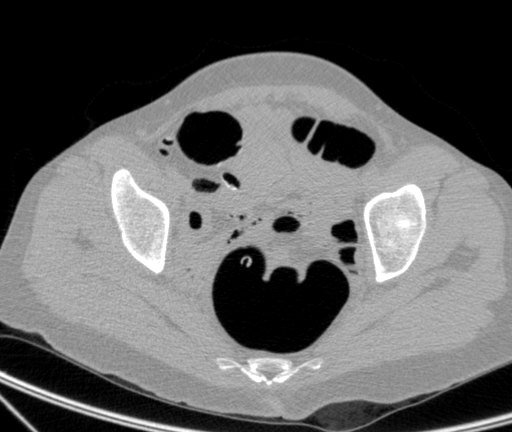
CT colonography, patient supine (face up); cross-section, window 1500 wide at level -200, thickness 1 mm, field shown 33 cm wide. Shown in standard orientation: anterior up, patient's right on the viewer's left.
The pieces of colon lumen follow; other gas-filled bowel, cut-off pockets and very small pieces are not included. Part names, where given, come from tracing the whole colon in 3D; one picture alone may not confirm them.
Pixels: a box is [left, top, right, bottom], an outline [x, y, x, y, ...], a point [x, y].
The slice lies about 10 cm below the iliac crests. 4 separate pieces of colon lumen.
Cecum, near the midline, at [178, 112, 241, 164]: 3.2 cm wide, gas-filled, no fluid. Rectum near the sigmoid colon, near the midline, at [213, 248, 348, 352]: 4.6 cm wide, gas-filled, no fluid. Transverse colon, on the patient's left, at [293, 118, 313, 140]: 1.0 cm wide, no fluid. Transverse colon, on the patient's left, at outline [322, 121, 351, 128, 365, 135, 373, 143, 373, 151, 369, 158, 355, 166, 342, 163, 337, 158, 325, 159, 323, 157, 324, 143, 313, 153, 308, 145]: 2.3 cm wide, gas-filled, no fluid.